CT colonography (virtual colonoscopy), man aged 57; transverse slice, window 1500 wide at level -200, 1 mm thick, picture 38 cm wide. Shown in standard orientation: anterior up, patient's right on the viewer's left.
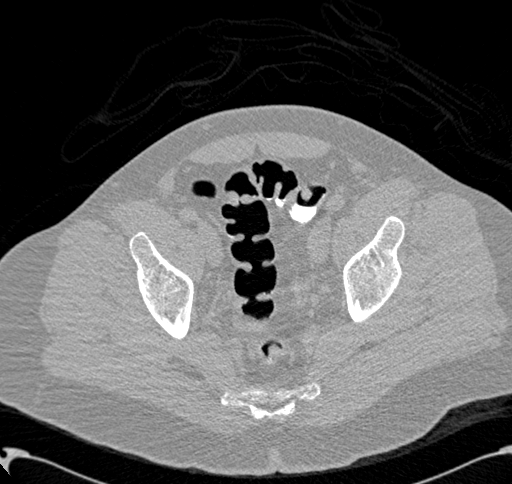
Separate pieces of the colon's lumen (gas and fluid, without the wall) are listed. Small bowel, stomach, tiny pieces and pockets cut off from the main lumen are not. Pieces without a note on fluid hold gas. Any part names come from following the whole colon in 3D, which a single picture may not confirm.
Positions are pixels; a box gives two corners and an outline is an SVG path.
Patient supine: fluid settles along the back wall.
Height: about 11 cm below the top of the iliac crests. 4 separate pieces of colon lumen.
| Part | Side | Place | Width | Content |
| --- | --- | --- | --- | --- |
| colon | near the midline | outline M256 201H260L265 208L268 229L253 234L250 239L254 244L266 239L270 242L273 256L261 259L260 265L263 268L273 266L275 271L273 287L254 295L256 301H271L272 304L267 316L258 318L243 311L242 307L250 298L239 294L235 288L236 272L241 269L250 274L253 268L249 261L236 258L231 249L245 235L242 232L229 233L227 225L234 224L236 220L222 213L225 205L237 208L240 204L249 205Z | 2.2 cm | gas |
| colon | near the midline | outline M238 173H244L246 175L248 181L257 194H250L246 192L240 195L234 189H226V183L231 179L232 176Z | 1.3 cm | gas |
| colon | near the midline | outline M266 161L278 164L281 167V170L285 173L291 171L296 180V185L284 195L285 201L281 206H278L277 199L279 198L283 183L280 180H277L274 183L272 192L274 199L268 200L263 194L264 176L260 174L257 181V175L253 170V165L255 163L261 165Z | 1.4 cm | 5% of it is fluid, tagged bright, near 950 HU, up to 7 mm deep, fluid at x1=277 y1=197 x2=285 y2=206 |
| colon | on the patient's left | outline M316 187L323 188L324 192L321 193L314 203L316 207L314 214L308 221L301 224L296 220V205L298 203V194L299 193L300 198L304 202H308L313 195V189Z | 1.3 cm | 60% of it is fluid, contrast-tagged, about 1090 HU, up to 16 mm deep, fluid at x1=296 y1=203 x2=316 y2=224 |